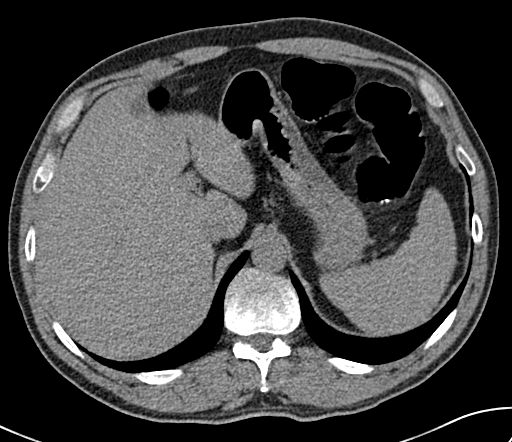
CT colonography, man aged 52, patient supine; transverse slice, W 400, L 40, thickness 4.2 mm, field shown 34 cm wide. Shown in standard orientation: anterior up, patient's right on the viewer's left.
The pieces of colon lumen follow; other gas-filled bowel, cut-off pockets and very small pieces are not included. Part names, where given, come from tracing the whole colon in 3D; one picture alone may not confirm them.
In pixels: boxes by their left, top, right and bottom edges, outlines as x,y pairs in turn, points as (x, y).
The slice lies about 17 cm above the top of the iliac crests. Colon lumen: 4 pieces.
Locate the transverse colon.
On the patient's left, outline (299,59,349,71,354,80,347,94,312,110,310,112,314,112,311,115,305,117,306,112,300,115,295,108,299,102,283,85,285,67,289,62), 2.9 cm wide, gas only; on the patient's left, (l=323, t=115, r=346, b=127), 0.6 cm wide, gas only; on the patient's left, (l=329, t=136, r=351, b=149), 0.8 cm wide, gas only.
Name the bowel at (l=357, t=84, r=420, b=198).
Splenic flexure, 2.4 cm wide, gas only.